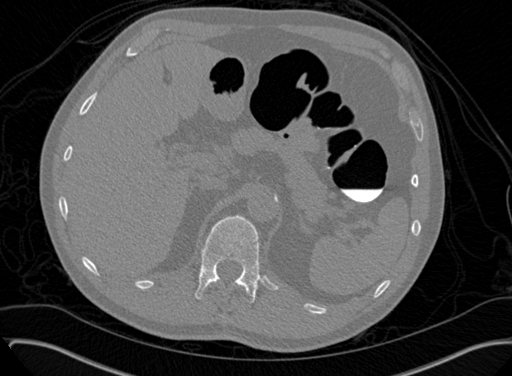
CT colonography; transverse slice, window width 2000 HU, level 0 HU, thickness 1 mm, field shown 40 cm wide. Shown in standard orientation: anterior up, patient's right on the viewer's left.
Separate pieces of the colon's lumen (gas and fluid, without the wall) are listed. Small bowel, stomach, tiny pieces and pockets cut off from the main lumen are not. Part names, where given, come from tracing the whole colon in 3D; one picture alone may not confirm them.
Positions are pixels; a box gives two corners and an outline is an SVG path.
The fluid lies against the back wall of the bowel, so the patient is supine (face up).
Level: about 16 cm above the iliac crests. 4 separate pieces of colon lumen.
1. Transverse colon, on the patient's left: outline M293 50H305L314 55L325 68L327 82L317 91V85L310 89V84L305 82L308 74L304 71L294 86L309 94V101L298 116L282 128L268 129L252 113L251 97L258 86L263 66Z; 3.7 cm wide; no fluid.
2. Splenic flexure, on the patient's left: x1=308 y1=92 x2=353 y2=126; 2.0 cm wide; filled with gas.
3. Splenic flexure, on the patient's left: outline M347 130L357 131L361 138L351 147L343 151L330 165L328 161L329 157L332 154L329 151L330 138Z; 1.4 cm wide; filled with gas.
4. Splenic flexure, on the patient's left: x1=333 y1=140 x2=386 y2=202; 3.4 cm wide; 20% of it is fluid, tagged bright, near 1190 HU, up to 12 mm deep, fluid at x1=341 y1=187 x2=381 y2=202.